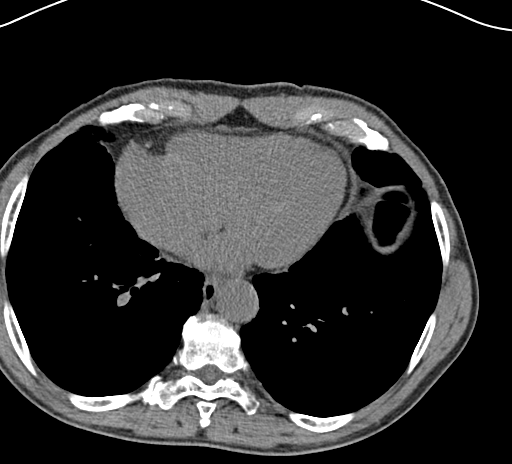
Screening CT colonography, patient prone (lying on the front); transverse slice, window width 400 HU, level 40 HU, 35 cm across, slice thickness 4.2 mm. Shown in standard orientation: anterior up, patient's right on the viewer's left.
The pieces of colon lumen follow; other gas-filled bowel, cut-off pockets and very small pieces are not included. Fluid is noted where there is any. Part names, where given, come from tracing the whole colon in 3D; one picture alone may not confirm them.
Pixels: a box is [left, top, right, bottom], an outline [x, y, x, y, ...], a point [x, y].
Level: about 22 cm above the iliac crests. One piece of colon lumen.
| Part | Side | Place | Width |
| --- | --- | --- | --- |
| left colic (splenic) flexure | on the patient's left | [377, 202, 405, 233] | 1.2 cm |